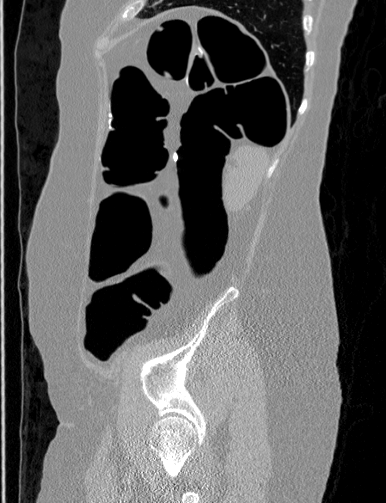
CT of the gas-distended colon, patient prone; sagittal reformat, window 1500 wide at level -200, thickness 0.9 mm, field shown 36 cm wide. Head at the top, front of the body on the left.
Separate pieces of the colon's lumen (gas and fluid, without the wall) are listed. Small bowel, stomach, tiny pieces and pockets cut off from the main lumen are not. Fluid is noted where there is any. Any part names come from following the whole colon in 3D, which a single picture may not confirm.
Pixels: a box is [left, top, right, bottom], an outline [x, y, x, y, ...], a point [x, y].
The plane lies 11 cm left of the midline. 7 separate pieces of colon lumen.
| Part | Place | Width | Content |
| --- | --- | --- | --- |
| colonic loop | outline [148, 269, 154, 269, 170, 286, 167, 301, 160, 301, 159, 306, 153, 308, 132, 292, 132, 299, 150, 312, 141, 316, 146, 321, 144, 327, 126, 337, 106, 359, 98, 358, 84, 344, 86, 307, 94, 292] | 4.7 cm | gas |
| colonic loop | [89, 193, 151, 280] | 5.3 cm | gas |
| colonic loop | [102, 66, 168, 186] | 5.3 cm | a little fluid, tagged bright, near 270 HU, up to 6 mm deep, fluid at [108, 110, 113, 123] |
| colonic loop | [147, 20, 191, 79] | 3.8 cm | gas |
| colonic loop | outline [262, 77, 274, 79, 283, 95, 284, 134, 277, 143, 267, 146, 247, 137, 240, 123, 235, 125, 241, 137, 231, 137, 218, 125, 212, 126, 229, 140, 220, 180, 227, 236, 214, 266, 205, 273, 195, 272, 184, 246, 186, 228, 179, 195, 177, 150, 182, 145, 182, 116, 198, 95, 212, 89, 223, 89, 227, 95, 226, 86, 235, 88] | 4.8 cm | gas-filled; some tagged residue lies along the wall |
| colonic loop | outline [196, 56, 198, 58, 203, 58, 213, 78, 213, 81, 209, 86, 205, 81, 203, 83, 203, 88, 196, 90, 191, 88, 189, 83, 189, 74] | 1.8 cm | gas-filled; some tagged residue lies along the wall |
| colonic loop | [198, 16, 264, 82] | 4.4 cm | gas |